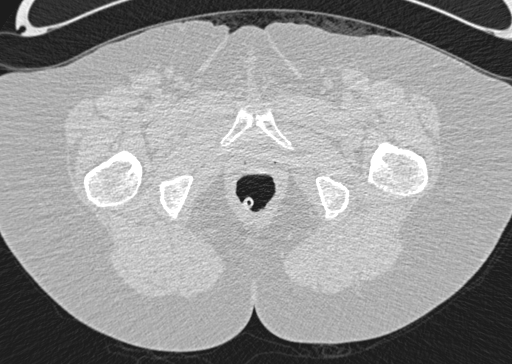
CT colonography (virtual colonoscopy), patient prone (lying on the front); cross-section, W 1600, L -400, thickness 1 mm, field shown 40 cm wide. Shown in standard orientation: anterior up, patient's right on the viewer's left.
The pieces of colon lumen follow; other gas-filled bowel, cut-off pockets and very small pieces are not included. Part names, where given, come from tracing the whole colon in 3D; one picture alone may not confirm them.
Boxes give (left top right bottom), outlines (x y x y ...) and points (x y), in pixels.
Level: about 17 cm below the iliac crests. One piece of colon lumen.
Rectum, near the midline, at (236 175 274 210): 2.0 cm wide, filled with gas.